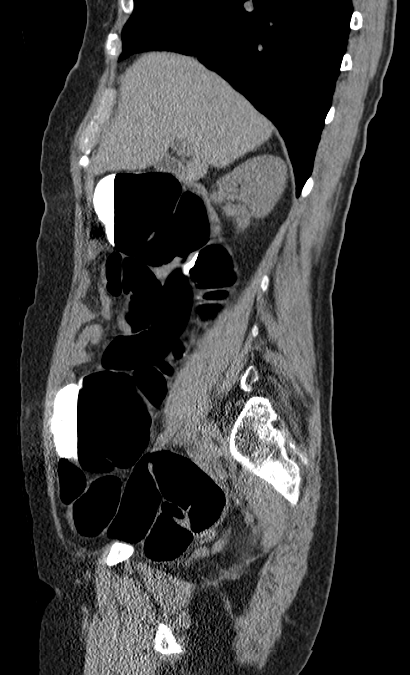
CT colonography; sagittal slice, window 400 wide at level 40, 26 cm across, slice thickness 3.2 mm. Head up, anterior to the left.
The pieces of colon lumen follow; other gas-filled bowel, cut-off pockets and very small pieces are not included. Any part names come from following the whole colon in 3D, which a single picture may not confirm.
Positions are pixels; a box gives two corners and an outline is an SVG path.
The fluid lies against the front wall of the bowel, so the patient is prone (face down).
The plane lies 4 cm right of the midline. Colon lumen: 4 pieces.
Colon at x1=52 y1=372 x2=149 y2=470: 5.0 cm wide, fluid fills about 25%, tagged bright, near 840 HU, up to 22 mm deep, fluid at x1=52 y1=379 x2=85 y2=459. Colon at x1=94 y1=173 x2=207 y2=263: 4.0 cm wide, fluid fills about 15%, contrast-tagged, about 850 HU, up to 15 mm deep, fluid at x1=94 y1=174 x2=117 y2=244. Colon at x1=136 y1=369 x2=165 y2=404: 1.5 cm wide, gas only. Colon at x1=191 y1=247 x2=232 y2=287: 2.2 cm wide, gas-filled; some tagged residue lies along the wall.